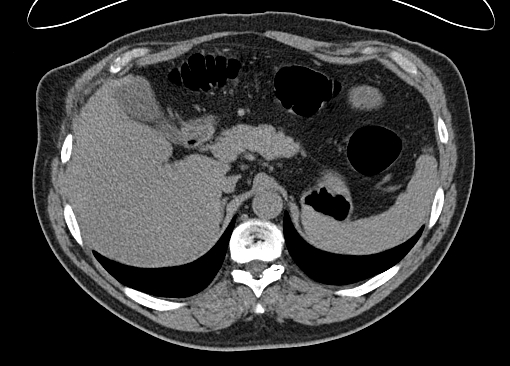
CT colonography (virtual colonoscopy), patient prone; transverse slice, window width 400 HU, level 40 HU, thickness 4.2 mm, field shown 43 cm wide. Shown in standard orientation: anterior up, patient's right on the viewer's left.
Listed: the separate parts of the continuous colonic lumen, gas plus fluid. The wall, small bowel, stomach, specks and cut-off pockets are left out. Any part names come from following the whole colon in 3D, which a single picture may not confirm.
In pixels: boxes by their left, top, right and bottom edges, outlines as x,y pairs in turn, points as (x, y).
The slice lies about 17 cm above the iliac crests. Colon lumen: 4 pieces.
Transverse colon, on the patient's right, at outline (197,55,203,59,203,69,206,74,208,72,208,58,212,59,213,68,215,71,217,69,217,60,223,59,225,63,225,75,223,79,219,80,216,78,214,81,208,80,204,87,200,85,193,86,187,84,182,76,183,68,186,66,189,74,192,76,193,70,189,62,194,56): 1.3 cm wide, filled with gas. Transverse colon, near the midline, at (l=228, t=62, r=237, b=75): 0.7 cm wide, gas-filled, no fluid. Transverse colon, on the patient's left, at (l=275, t=67, r=331, b=114): 3.1 cm wide, filled with gas. Descending colon near the left colic (splenic) flexure, on the patient's left, at (l=348, t=127, r=400, b=173): 3.7 cm wide, filled with gas.